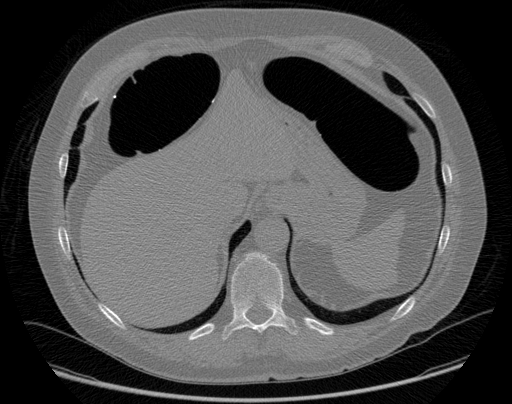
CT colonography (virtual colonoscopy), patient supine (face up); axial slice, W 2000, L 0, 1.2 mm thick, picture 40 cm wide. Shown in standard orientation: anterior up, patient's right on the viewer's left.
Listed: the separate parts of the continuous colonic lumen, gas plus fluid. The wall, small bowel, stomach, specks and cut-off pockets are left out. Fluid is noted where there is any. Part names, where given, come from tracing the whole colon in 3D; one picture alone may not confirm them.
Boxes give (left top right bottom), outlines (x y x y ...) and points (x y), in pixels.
Level: about 16 cm above the iliac crests. The open lumen of the colon shows in 2 places.
Transverse colon, on the patient's right, at (109 53 219 156): 5.6 cm wide. Splenic flexure running into the transverse colon, on the patient's left, at outline (289 57 325 66 411 128 406 134 418 164 409 184 383 190 361 179 326 143 316 119 309 119 266 87 263 75 268 64): 5.5 cm wide.